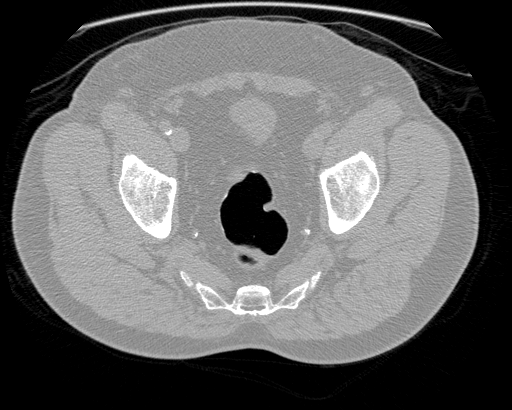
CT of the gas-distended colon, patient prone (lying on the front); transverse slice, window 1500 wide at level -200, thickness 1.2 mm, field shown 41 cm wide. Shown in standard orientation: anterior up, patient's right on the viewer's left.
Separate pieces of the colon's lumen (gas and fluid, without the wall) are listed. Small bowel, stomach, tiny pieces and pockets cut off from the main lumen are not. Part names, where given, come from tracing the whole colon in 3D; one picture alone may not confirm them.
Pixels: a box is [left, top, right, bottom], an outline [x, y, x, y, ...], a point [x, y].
Height: about 11 cm below the iliac crests. Colon lumen: one piece.
1. Rectum near the sigmoid colon, near the midline: outline [250, 173, 259, 174, 270, 190, 270, 199, 262, 204, 262, 209, 265, 212, 275, 211, 286, 226, 286, 237, 272, 254, 253, 244, 230, 240, 222, 223, 221, 208, 230, 189]; 3.5 cm wide; gas only.